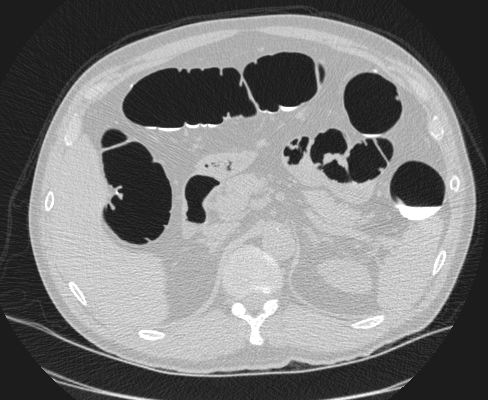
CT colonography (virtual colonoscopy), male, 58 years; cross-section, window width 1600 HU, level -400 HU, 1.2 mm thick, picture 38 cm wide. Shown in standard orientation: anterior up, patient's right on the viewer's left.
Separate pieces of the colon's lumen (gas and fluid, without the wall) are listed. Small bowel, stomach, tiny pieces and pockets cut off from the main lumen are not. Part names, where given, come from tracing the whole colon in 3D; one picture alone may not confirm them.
Boxes give (left top right bottom), outlines (x y x y ...) and points (x y), in pixels.
The fluid lies against the posterior wall of the bowel, so the patient is supine.
The slice lies about 15 cm above the iliac crests. 6 separate pieces of colon lumen.
1. Transverse colon, on the patient's right: (102 130 125 146); 1.1 cm wide; filled with gas.
2. Transverse colon running into the right colic (hepatic) flexure, on the patient's right: (103 142 171 243); 3.7 cm wide; gas-filled, no fluid.
3. Transverse colon, on the patient's right: (123 68 255 131); 4.7 cm wide; 5% of it is fluid, tagged (520 HU), up to 5 mm deep, fluid at (183 122 215 128) and (158 127 178 131).
4. Transverse colon, near the midline: (244 53 316 111); 4.1 cm wide; gas-filled; some tagged residue lies along the wall.
5. Transverse colon, on the patient's left: (344 73 400 133); 3.9 cm wide; gas-filled; some tagged residue lies along the wall.
6. Descending colon, on the patient's left: (391 161 443 219); 3.4 cm wide; about 20% fluid, contrast-tagged, about 1160 HU, up to 14 mm deep, fluid at (397 202 439 219).